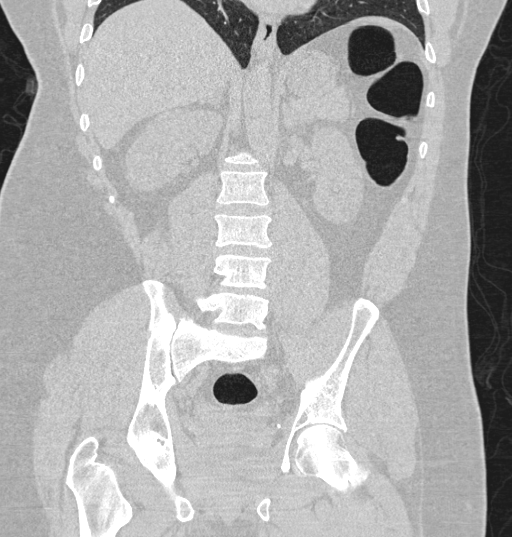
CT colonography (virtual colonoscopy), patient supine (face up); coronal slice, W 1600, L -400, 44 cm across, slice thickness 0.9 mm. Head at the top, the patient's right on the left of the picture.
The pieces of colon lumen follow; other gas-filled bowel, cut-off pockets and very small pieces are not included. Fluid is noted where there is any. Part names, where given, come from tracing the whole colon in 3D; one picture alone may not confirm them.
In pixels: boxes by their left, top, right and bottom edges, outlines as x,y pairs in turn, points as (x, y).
Colon lumen: 4 pieces.
1. Rectum, near the midline: (l=214, t=374, r=256, b=403); 2.4 cm wide.
2. Descending colon running into the left colic (splenic) flexure, on the patient's left: (l=349, t=26, r=394, b=74); 3.8 cm wide.
3. Descending colon, on the patient's left: (l=356, t=118, r=407, b=185); 3.4 cm wide.
4. Descending colon, on the patient's left: (l=367, t=62, r=422, b=116); 3.8 cm wide.